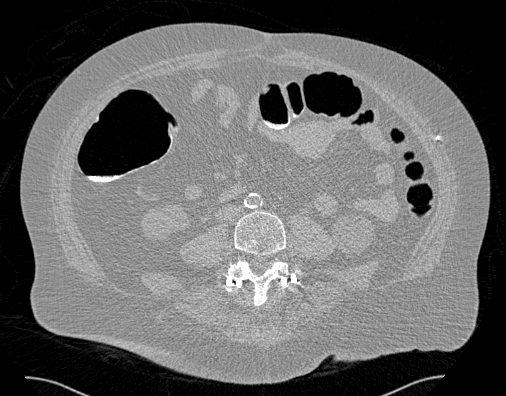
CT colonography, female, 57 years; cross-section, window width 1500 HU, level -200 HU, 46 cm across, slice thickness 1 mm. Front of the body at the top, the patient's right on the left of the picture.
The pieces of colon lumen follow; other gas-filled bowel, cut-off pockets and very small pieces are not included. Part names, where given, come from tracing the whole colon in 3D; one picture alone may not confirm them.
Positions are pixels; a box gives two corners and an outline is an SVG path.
Position: supine (lying on the back), as the fluid layers on the back side.
The slice lies about 1 cm above the top of the iliac crests. 7 separate pieces of colon lumen.
1. Ascending colon near the cecum, on the patient's right: x1=78 y1=90 x2=174 y2=181; 6.3 cm wide; a little fluid, contrast-tagged, about 710 HU, up to 7 mm deep, fluid at x1=88 y1=174 x2=121 y2=181.
2. Transverse colon, near the midline: x1=259 y1=84 x2=289 y2=129; 2.3 cm wide; about 15% fluid, tagged bright, near 590 HU, fluid at x1=263 y1=118 x2=289 y2=129.
3. Transverse colon, on the patient's left: outline M291 83H295L299 88L302 108L298 113H296L293 109L287 89V87Z; 1.1 cm wide; gas-filled; some tagged residue lies along the wall.
4. Transverse colon, on the patient's left: x1=304 y1=72 x2=361 y2=116; 3.6 cm wide; gas-filled, no fluid.
5. Sigmoid-descending junction, on the patient's left: x1=391 y1=129 x2=403 y2=141; 0.9 cm wide; gas only.
6. Sigmoid-descending junction, on the patient's left: x1=406 y1=162 x2=422 y2=179; 1.3 cm wide; filled with gas.
7. Descending colon, on the patient's left: x1=407 y1=184 x2=431 y2=214; 1.9 cm wide; gas-filled, no fluid.